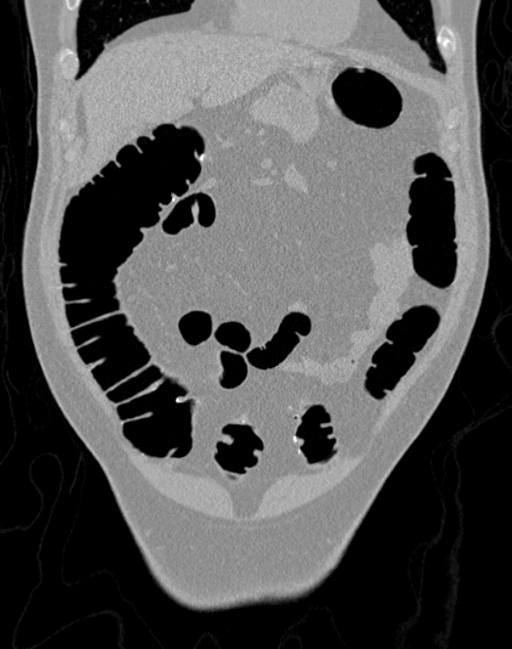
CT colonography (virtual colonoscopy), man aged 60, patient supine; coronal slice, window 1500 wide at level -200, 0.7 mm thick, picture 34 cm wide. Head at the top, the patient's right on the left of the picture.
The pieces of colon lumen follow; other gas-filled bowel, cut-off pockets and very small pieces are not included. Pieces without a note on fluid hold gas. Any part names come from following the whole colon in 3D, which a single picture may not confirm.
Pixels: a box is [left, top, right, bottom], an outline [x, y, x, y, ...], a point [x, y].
The open lumen of the colon shows in 9 places.
Loop of colon, on the patient's right, at outline [165, 124, 201, 137, 202, 152, 194, 148, 192, 154, 199, 173, 192, 183, 184, 180, 181, 195, 171, 191, 167, 203, 157, 203, 154, 224, 138, 228, 141, 240, 111, 280, 118, 308, 71, 326, 66, 305, 92, 299, 64, 297, 64, 288, 77, 285, 61, 276, 61, 267, 68, 265, 59, 253, 66, 209, 82, 188, 95, 184, 96, 175, 104, 176, 110, 162, 122, 166, 117, 161, 122, 148, 131, 145, 141, 154, 139, 137, 153, 141, 153, 131]: 5.0 cm wide. Loop of colon, on the patient's right, at outline [115, 315, 124, 316, 124, 325, 132, 328, 132, 333, 149, 358, 145, 364, 103, 389, 92, 369, 101, 365, 107, 357, 85, 362, 78, 351, 95, 342, 100, 335, 95, 334, 76, 344, 72, 332]: 2.4 cm wide. Loop of colon, on the patient's right, at outline [151, 366, 158, 368, 161, 374, 160, 377, 155, 379, 138, 392, 128, 396, 127, 398, 118, 401, 114, 401, 109, 398, 107, 394, 110, 391, 114, 390, 119, 385, 127, 382, 128, 380, 138, 376, 140, 373]: 1.0 cm wide. Loop of colon, on the patient's right, at [117, 379, 191, 456]: 2.7 cm wide. Loop of colon, near the midline, at outline [228, 424, 247, 425, 261, 441, 262, 449, 254, 447, 252, 450, 252, 455, 256, 458, 256, 462, 252, 466, 244, 466, 245, 472, 229, 471, 223, 468, 215, 457, 218, 454, 218, 442, 229, 446, 234, 441, 234, 438, 229, 433, 223, 432, 223, 429]: 1.7 cm wide. Loop of colon, on the patient's left, at [296, 406, 334, 462]: 1.7 cm wide. Loop of colon, on the patient's left, at [332, 69, 401, 127]: 3.4 cm wide. Loop of colon, on the patient's left, at outline [419, 306, 431, 307, 436, 312, 437, 325, 422, 347, 412, 351, 412, 364, 393, 387, 384, 388, 381, 398, 376, 398, 366, 387, 367, 372, 377, 366, 372, 360, 373, 355, 383, 344, 394, 343, 387, 337, 392, 323, 401, 320, 405, 312]: 2.2 cm wide. Loop of colon, on the patient's left, at [407, 153, 456, 287]: 2.9 cm wide.